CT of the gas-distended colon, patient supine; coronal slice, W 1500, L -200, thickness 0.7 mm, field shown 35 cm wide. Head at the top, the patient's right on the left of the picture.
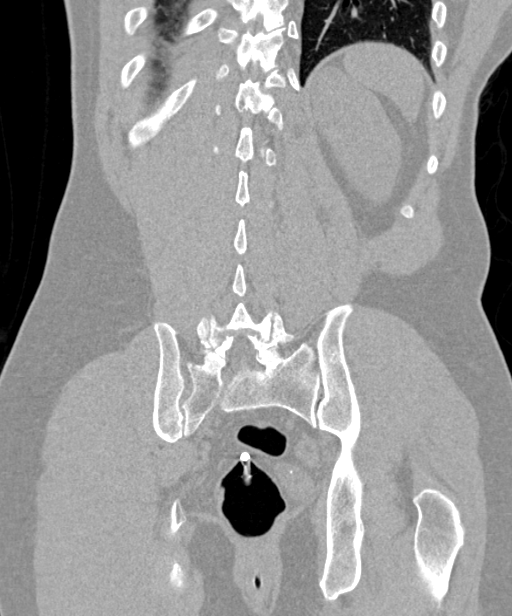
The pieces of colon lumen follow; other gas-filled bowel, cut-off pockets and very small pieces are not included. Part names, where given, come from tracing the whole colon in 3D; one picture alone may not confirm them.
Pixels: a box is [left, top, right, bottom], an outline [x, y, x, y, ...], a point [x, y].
2 separate pieces of colon lumen.
1. Rectum, near the midline: [222, 461, 284, 535]; 3.3 cm wide; gas-filled; some tagged residue lies along the wall.
2. Rectum, near the midline: [238, 426, 285, 455]; 1.6 cm wide; filled with gas.